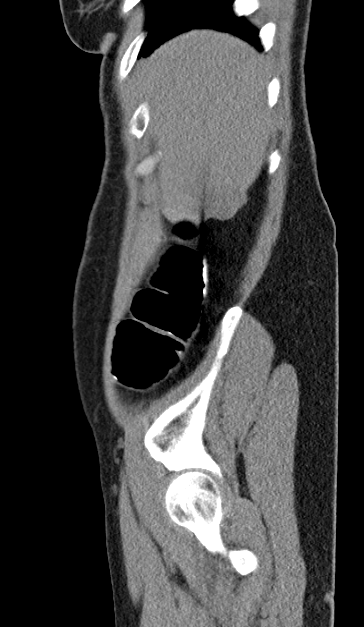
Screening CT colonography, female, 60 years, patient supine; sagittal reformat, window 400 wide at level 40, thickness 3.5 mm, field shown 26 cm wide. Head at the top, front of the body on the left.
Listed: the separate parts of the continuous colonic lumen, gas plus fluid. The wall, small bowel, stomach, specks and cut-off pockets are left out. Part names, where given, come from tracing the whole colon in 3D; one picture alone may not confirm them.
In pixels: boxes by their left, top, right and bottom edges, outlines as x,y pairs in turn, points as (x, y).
The plane lies 11 cm right of the midline. Colon lumen: 2 pieces.
| Part | Place | Width | Content |
| --- | --- | --- | --- |
| cecum | (l=114, t=321, r=179, b=384) | 3.7 cm | filled with gas |
| stretch from the ascending colon to the cecum | outline (176,248,185,248,198,255,204,268,204,280,201,282,204,294,196,304,196,319,187,335,178,335,138,318,133,312,134,300,144,290,153,290,168,297,174,295,153,281,164,267,166,257) | 2.9 cm | under 5% fluid, tagged bright, near 340 HU, up to 3 mm deep, fluid at (l=201, t=268, r=204, b=280) |